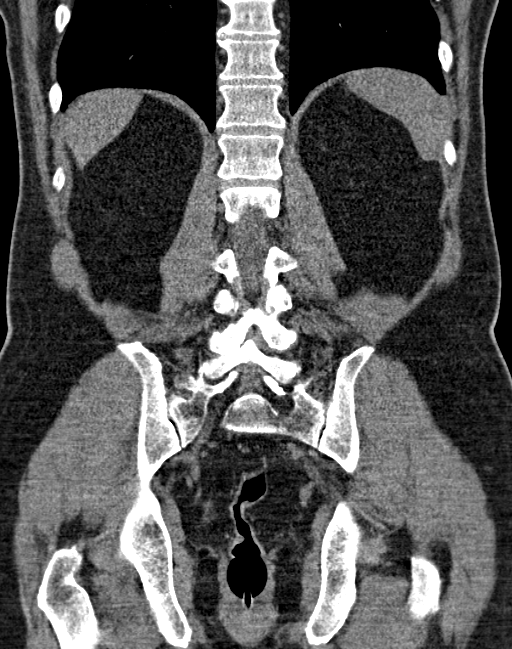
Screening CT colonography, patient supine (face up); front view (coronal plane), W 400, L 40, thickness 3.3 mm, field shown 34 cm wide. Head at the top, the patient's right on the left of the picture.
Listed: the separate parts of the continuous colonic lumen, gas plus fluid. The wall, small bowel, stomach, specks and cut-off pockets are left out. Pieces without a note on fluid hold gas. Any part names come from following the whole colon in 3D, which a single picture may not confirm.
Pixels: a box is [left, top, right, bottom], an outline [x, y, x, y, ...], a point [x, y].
The open lumen of the colon shows in one place.
1. Colon, near the midline: [242, 478, 263, 499]; 1.0 cm wide.